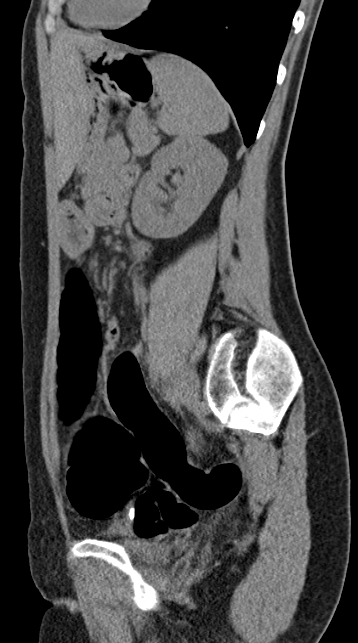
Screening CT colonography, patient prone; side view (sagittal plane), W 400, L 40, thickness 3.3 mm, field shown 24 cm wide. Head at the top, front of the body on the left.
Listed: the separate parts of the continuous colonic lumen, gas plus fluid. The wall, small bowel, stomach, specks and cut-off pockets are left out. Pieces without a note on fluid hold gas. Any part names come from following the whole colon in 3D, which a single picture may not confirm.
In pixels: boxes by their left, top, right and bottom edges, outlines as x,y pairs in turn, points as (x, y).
The plane lies 6 cm left of the midline. The open lumen of the colon shows in 3 places.
1. Transverse colon: (l=59, t=276, r=98, b=416); 2.5 cm wide.
2. Transverse colon: (l=68, t=421, r=144, b=517); 3.8 cm wide.
3. Sigmoid colon near the descending colon: outline (124,355,135,361,150,403,178,435,183,466,206,476,221,466,237,470,237,489,229,500,212,507,193,505,181,495,172,477,163,478,154,471,135,430,127,426,111,403,110,377,115,362); 2.5 cm wide.